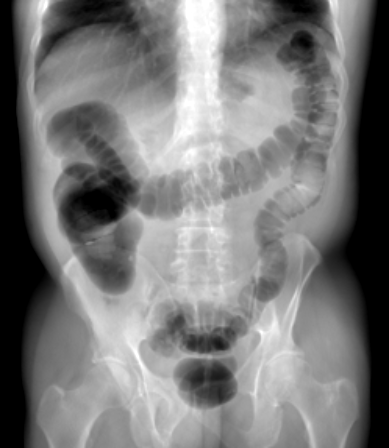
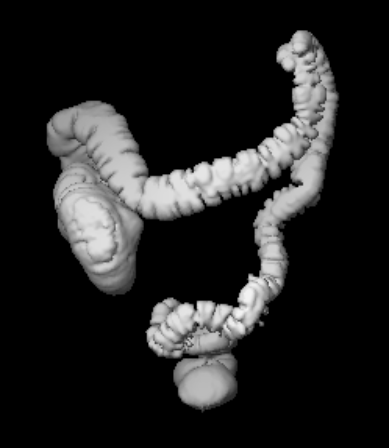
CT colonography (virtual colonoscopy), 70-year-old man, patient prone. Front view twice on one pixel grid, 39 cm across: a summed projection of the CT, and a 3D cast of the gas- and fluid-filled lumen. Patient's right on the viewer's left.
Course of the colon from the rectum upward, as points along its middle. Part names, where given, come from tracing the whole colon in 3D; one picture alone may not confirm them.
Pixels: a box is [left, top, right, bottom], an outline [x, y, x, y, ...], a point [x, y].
Rectum: [198, 402] -> [196, 377] -> [213, 373] -> [221, 358].
Upper rectum or lowest sigmoid colon: [221, 358] -> [195, 340] -> [222, 340].
Sigmoid colon: [222, 340] -> [215, 341] -> [184, 342] -> [174, 311] -> [163, 332] -> [169, 347] -> [188, 319] -> [227, 324] -> [246, 319] -> [262, 292].
Sigmoid-descending junction: [262, 292] -> [273, 278] -> [272, 244] -> [268, 226].
Descending colon: [268, 226] -> [290, 200] -> [308, 171] -> [318, 145] -> [324, 110] -> [318, 71].
Splenic flexure: [318, 71] -> [303, 49] -> [294, 63].
Transverse colon: [294, 63] -> [307, 98] -> [297, 135] -> [268, 161] -> [234, 181] -> [196, 190] -> [162, 202] -> [132, 188] -> [116, 158] -> [102, 127].
Right colic (hepatic) flexure: [102, 127] -> [71, 120] -> [71, 140].
Ascending colon: [71, 140] -> [99, 160] -> [118, 192] -> [101, 199] -> [87, 196].
Cecum-ascending junction: [87, 196] -> [89, 212].
Cecum: [89, 212] -> [105, 238] -> [105, 247].
The colon measures 158 cm along its middle. It holds 1,490 mL of gas and 70 mL of fluid. Most fluid lies in the descending colon (30 mL). Widest in the cecum, 5.3 cm. Above the iliac crests, the splenic flexure rises 18 cm and the hepatic flexure 11 cm.